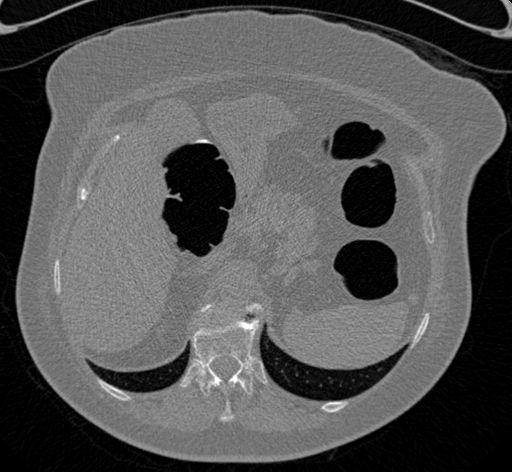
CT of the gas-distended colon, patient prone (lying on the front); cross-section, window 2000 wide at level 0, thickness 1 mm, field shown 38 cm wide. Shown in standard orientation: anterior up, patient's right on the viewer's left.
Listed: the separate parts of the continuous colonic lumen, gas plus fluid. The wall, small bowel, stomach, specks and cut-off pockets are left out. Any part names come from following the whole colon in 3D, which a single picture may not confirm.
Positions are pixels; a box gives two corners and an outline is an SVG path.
Level: about 13 cm above the iliac crests. The open lumen of the colon shows in 4 places.
| Part | Side | Place | Width | Content |
| --- | --- | --- | --- | --- |
| colon | near the midline | x1=163 y1=139 x2=234 y2=255 | 3.8 cm | under 5% fluid, tagged bright, near 610 HU, up to 4 mm deep, fluid at x1=194 y1=139 x2=210 y2=143 |
| colon | on the patient's left | x1=332 y1=122 x2=384 y2=158 | 2.6 cm | gas only |
| colon | on the patient's left | x1=334 y1=240 x2=396 y2=299 | 3.8 cm | filled with gas |
| colon | on the patient's left | x1=342 y1=163 x2=395 y2=226 | 3.9 cm | gas-filled, no fluid |
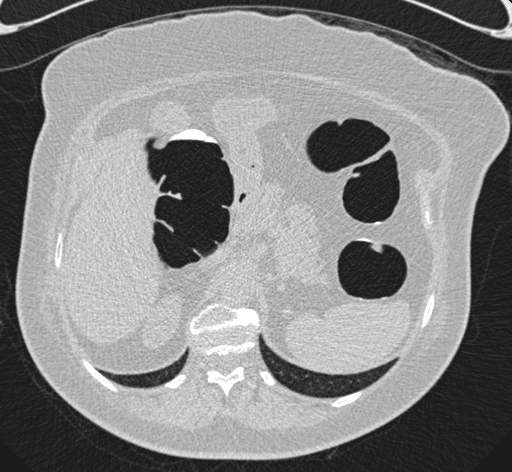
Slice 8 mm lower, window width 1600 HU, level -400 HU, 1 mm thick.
4 separate pieces of colon lumen.
| Part | Side | Place | Width | Content |
| --- | --- | --- | --- | --- |
| colon | on the patient's right | x1=147 y1=130 x2=232 y2=267 | 4.3 cm | fluid fills about 5%, tagged bright, near 950 HU, up to 10 mm deep, fluid at x1=171 y1=130 x2=214 y2=143 |
| colon | on the patient's left | x1=308 y1=119 x2=388 y2=171 | 3.4 cm | filled with gas |
| colon | on the patient's left | x1=338 y1=241 x2=406 y2=298 | 3.5 cm | gas only |
| colon | on the patient's left | x1=343 y1=151 x2=398 y2=222 | 3.5 cm | gas-filled, no fluid |
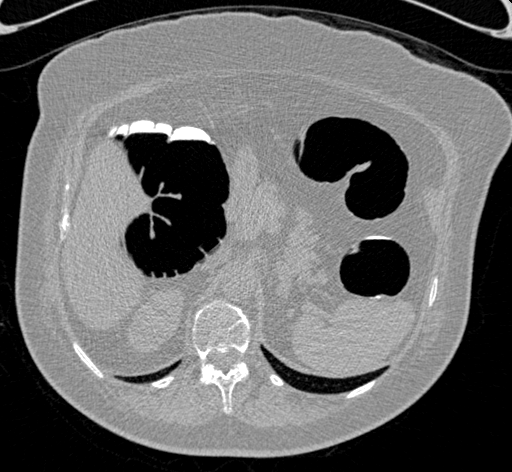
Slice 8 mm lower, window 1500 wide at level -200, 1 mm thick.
3 separate pieces of colon lumen.
| Part | Side | Place | Width | Content |
| --- | --- | --- | --- | --- |
| colon | on the patient's right | x1=112 y1=120 x2=228 y2=276 | 4.7 cm | 10% of it is fluid, tagged bright, near 900 HU, fluid at x1=112 y1=120 x2=212 y2=144 |
| colon | on the patient's left | x1=299 y1=117 x2=407 y2=218 | 4.2 cm | filled with gas |
| colon | on the patient's left | x1=340 y1=236 x2=408 y2=295 | 3.9 cm | gas-filled, no fluid |